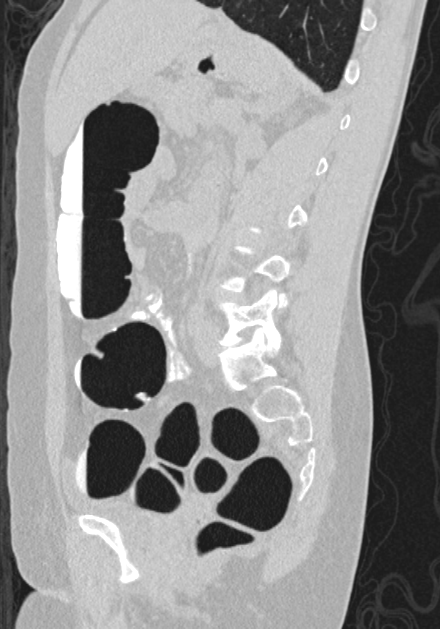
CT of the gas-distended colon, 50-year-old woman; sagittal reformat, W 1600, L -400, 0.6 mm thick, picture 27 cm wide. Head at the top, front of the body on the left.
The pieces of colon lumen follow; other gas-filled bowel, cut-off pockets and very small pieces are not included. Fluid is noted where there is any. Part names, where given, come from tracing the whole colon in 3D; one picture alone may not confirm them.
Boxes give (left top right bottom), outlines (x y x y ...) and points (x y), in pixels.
Position: prone (lying on the front), as the fluid layers on the front side.
The plane lies 2 cm left of the midline. 10 separate pieces of colon lumen.
1. Transverse colon: (56 101 157 317); 4.3 cm wide; about 25% fluid, tagged (550 HU), up to 18 mm deep, fluid at (56 128 84 317).
2. Transverse colon: (75 323 165 409); 3.8 cm wide; under 5% fluid, tagged (590 HU), up to 5 mm deep, fluid at (75 360 82 388).
3. Sigmoid colon: (75 420 144 497); 3.4 cm wide; fluid fills about 10%, contrast-tagged, about 320 HU, up to 9 mm deep, fluid at (75 446 89 497).
4. Sigmoid colon: (130 469 179 511); 2.1 cm wide; a trace of fluid.
5. Sigmoid colon: (156 404 198 466); 2.3 cm wide.
6. Sigmoid colon: (163 465 182 484); 0.5 cm wide.
7. Sigmoid colon: (195 459 225 492); 1.8 cm wide.
8. Rectum: outline (214 522 220 522 228 527 235 528 239 532 247 533 252 539 248 542 227 545 226 547 218 545 213 549 201 552 198 549 198 537 207 525 213 524); 1.4 cm wide.
9. Sigmoid colon: (212 409 258 459); 2.6 cm wide.
10. Rectum: (218 457 291 529); 3.4 cm wide.